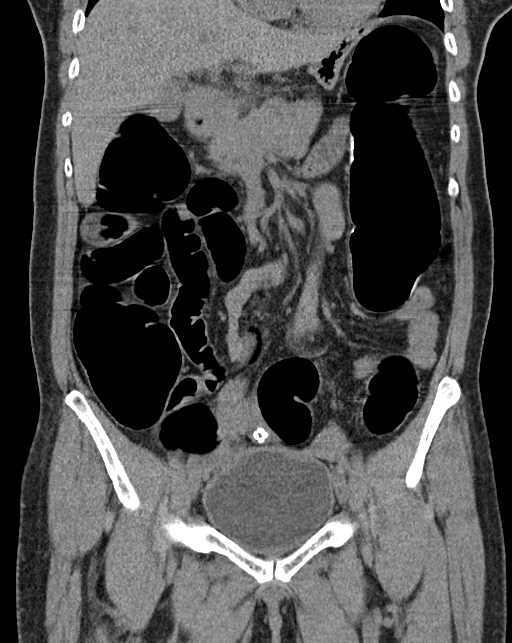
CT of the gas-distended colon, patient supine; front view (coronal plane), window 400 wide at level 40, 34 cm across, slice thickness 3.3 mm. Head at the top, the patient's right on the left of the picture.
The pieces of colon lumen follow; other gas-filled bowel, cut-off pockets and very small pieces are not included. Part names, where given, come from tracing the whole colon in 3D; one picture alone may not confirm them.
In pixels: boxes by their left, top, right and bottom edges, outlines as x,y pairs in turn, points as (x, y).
8 separate pieces of colon lumen.
1. Upper cecum or lowest ascending colon, on the patient's right: (l=75, t=306, r=180, b=427); 5.5 cm wide; no fluid.
2. Ascending colon, on the patient's right: (l=83, t=289, r=114, b=301); 0.9 cm wide; gas only.
3. Ascending colon near the hepatic flexure, on the patient's right: outline (137,117,155,123,181,151,188,167,187,182,172,197,157,189,151,192,148,198,156,206,128,209,101,203,99,192,121,198,100,173,110,145,123,140,141,150,150,146,147,140,125,130,126,124); 3.3 cm wide; no fluid.
4. Cecum, on the patient's right: (l=163, t=406, r=213, b=447); 2.5 cm wide; gas only.
5. Sigmoid colon, near the midline: (l=259, t=359, r=316, b=440); 2.2 cm wide; gas-filled, no fluid.
6. Splenic flexure, on the patient's left: (l=347, t=27, r=435, b=97); 4.4 cm wide; filled with gas.
7. Transverse colon, on the patient's left: (l=351, t=105, r=439, b=310); 5.5 cm wide; gas-filled; some tagged residue lies along the wall.
8. Junction of the sigmoid and descending colon, on the patient's left: outline (392,360,402,360,409,366,410,371,404,374,413,377,415,395,413,404,403,413,400,420,391,428,380,432,372,429,367,423,365,407,368,404,383,406,373,393,371,382,376,376,393,372,384,366); 2.4 cm wide; gas-filled, no fluid.